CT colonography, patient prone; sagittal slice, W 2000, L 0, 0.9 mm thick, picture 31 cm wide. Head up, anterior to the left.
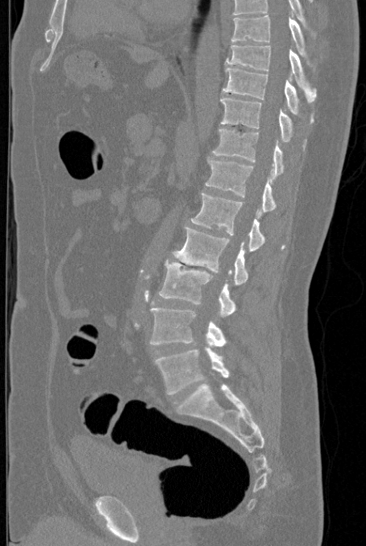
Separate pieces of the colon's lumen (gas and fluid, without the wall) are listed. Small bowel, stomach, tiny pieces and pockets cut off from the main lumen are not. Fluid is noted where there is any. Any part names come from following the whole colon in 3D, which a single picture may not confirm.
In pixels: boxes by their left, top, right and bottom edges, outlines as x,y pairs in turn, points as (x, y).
The plane lies in the midline. 5 separate pieces of colon lumen.
1. Transverse colon: (l=59, t=132, r=93, b=178); 2.7 cm wide.
2. Sigmoid colon: (l=67, t=336, r=95, b=358); 1.7 cm wide.
3. Sigmoid colon: (l=81, t=325, r=97, b=336); 0.8 cm wide.
4. Sigmoid colon: (l=85, t=394, r=118, b=433); 2.1 cm wide.
5. Rectum near the sigmoid colon: outline (132,400,143,402,147,410,153,408,174,423,208,433,239,456,247,468,248,485,236,506,213,518,167,515,161,473,175,466,193,465,187,453,169,459,129,448,125,440,114,441,113,429,125,405); 5.0 cm wide.